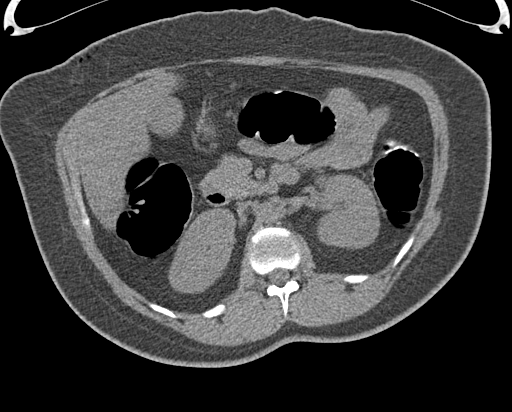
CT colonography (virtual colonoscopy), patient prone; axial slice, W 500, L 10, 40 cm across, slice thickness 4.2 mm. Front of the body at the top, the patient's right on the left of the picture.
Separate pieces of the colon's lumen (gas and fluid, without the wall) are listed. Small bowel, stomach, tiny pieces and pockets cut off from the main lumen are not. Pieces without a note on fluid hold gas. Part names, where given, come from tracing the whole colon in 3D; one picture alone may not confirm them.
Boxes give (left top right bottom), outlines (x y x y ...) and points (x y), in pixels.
Level: about 10 cm above the top of the iliac crests. Colon lumen: 5 pieces.
| Part | Side | Place | Width | Content |
| --- | --- | --- | --- | --- |
| right colic (hepatic) flexure | on the patient's right | outline (165 165 176 167 184 176 190 194 189 210 171 243 154 254 141 254 135 251 128 238 119 233 118 225 123 214 128 220 133 216 130 212 140 214 141 209 136 206 145 205 147 200 142 197 130 202 132 194 153 180) | 3.4 cm | gas |
| right colic (hepatic) flexure | on the patient's right | outline (149 160 155 162 155 166 144 178 129 188 128 184 132 170 142 162) | 1.1 cm | gas |
| transverse colon | near the midline | (240 93 333 141) | 3.3 cm | gas-filled; some tagged residue lies along the wall |
| descending colon | on the patient's left | (375 147 421 209) | 3.3 cm | gas, with bright residue at its wall |
| descending colon | on the patient's left | (389 213 406 222) | 0.7 cm | gas |
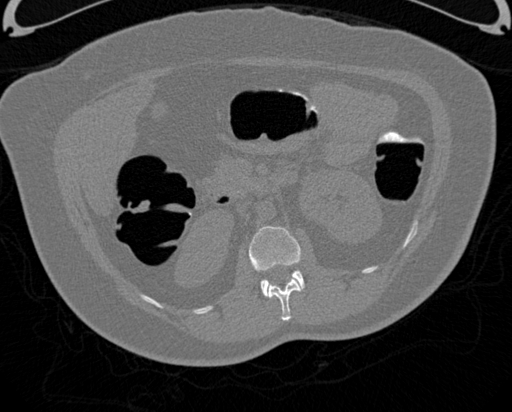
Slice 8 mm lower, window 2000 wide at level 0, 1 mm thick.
Colon lumen: 3 pieces.
| Part | Side | Place | Width | Content |
| --- | --- | --- | --- | --- |
| right colic (hepatic) flexure running into the ascending colon | on the patient's right | outline (141 156 158 158 165 165 163 172 179 174 194 195 192 207 178 202 159 207 189 216 177 238 155 246 175 246 157 264 140 260 116 234 122 227 118 219 124 212 136 214 151 209 148 198 133 207 129 200 125 207 118 194 122 167) | 3.3 cm | gas |
| transverse colon | near the midline | (231 92 316 139) | 3.4 cm | gas-filled; some tagged residue lies along the wall |
| descending colon | on the patient's left | (375 132 423 199) | 3.2 cm | about 15% fluid, tagged bright, near 640 HU, up to 10 mm deep, fluid at (377 132 421 144) |
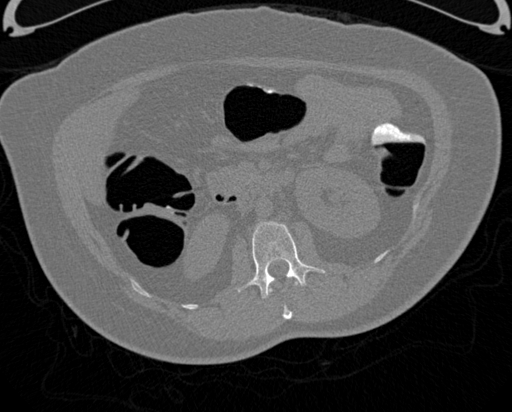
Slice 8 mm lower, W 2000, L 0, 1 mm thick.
Colon lumen: 5 pieces.
| Part | Side | Place | Width | Content |
| --- | --- | --- | --- | --- |
| transverse colon running into the right colic (hepatic) flexure | on the patient's right | (106 156 193 211) | 3.3 cm | gas |
| transverse colon near the right colic (hepatic) flexure | on the patient's right | (107 153 123 166) | 0.6 cm | gas |
| ascending colon near the right colic (hepatic) flexure | on the patient's right | (117 216 183 266) | 3.7 cm | gas |
| transverse colon | near the midline | (224 87 304 140) | 3.9 cm | gas, with bright residue at its wall |
| descending colon | on the patient's left | (373 123 424 185) | 2.5 cm | about 35% fluid, tagged (800 HU), up to 17 mm deep, fluid at (373 123 424 144) |